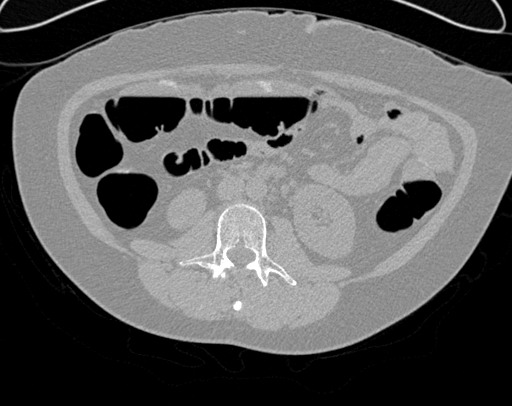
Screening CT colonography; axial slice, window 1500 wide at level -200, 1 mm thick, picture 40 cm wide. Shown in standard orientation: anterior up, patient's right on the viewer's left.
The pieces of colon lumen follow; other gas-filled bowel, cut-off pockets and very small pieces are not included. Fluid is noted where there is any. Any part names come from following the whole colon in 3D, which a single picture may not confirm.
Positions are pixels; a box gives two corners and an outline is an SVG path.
Position: prone (lying on the front), as the fluid layers on the front side.
Height: about 5 cm above the iliac crests. Colon lumen: 6 pieces.
1. Transverse colon, on the patient's right: x1=76 y1=114 x2=122 y2=176; 3.2 cm wide.
2. Ascending colon, on the patient's right: x1=97 y1=174 x2=157 y2=227; 3.8 cm wide.
3. Transverse colon, on the patient's right: x1=106 y1=75 x2=186 y2=141; 3.7 cm wide; 30% of it is fluid, not tagged, about 30 HU, up to 20 mm deep, fluid at x1=122 y1=75 x2=186 y2=100.
4. Transverse colon, on the patient's right: x1=190 y1=85 x2=201 y2=112; 0.9 cm wide; 50% of it is fluid, not tagged, about 30 HU, up to 12 mm deep, fluid at x1=190 y1=85 x2=199 y2=99.
5. Transverse colon, near the midline: x1=213 y1=79 x2=309 y2=135; 3.7 cm wide; about 35% fluid, untagged (40 HU), up to 17 mm deep, fluid at x1=216 y1=79 x2=309 y2=100.
6. Descending colon, on the patient's left: outline M411 162L428 167L434 177L432 181L440 190V196L437 202L418 218L413 216L408 226L394 231L383 229L377 221V214L390 197L397 196L398 190L407 193L401 172L402 168Z; 2.5 cm wide; fluid fills about 20%, not tagged, about 40 HU, up to 17 mm deep, fluid at x1=401 y1=162 x2=434 y2=183.